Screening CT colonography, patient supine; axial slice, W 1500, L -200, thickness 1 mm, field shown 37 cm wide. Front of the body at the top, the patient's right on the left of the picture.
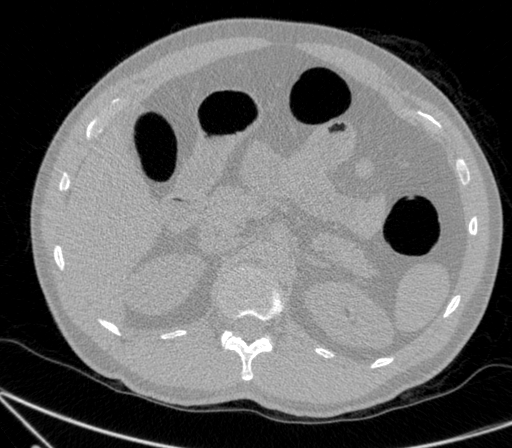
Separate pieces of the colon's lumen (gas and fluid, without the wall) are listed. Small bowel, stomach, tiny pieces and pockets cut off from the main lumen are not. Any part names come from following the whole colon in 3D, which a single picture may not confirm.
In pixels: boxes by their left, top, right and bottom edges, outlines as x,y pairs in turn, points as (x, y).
Level: about 14 cm above the top of the iliac crests. The open lumen of the colon shows in 3 places.
1. Hepatic flexure, on the patient's right: (l=135, t=113, r=176, b=180); 2.8 cm wide; gas-filled, no fluid.
2. Transverse colon, on the patient's left: (l=290, t=68, r=350, b=123); 3.7 cm wide; filled with gas.
3. Descending colon, on the patient's left: (l=384, t=197, r=439, b=254); 3.8 cm wide; gas only.